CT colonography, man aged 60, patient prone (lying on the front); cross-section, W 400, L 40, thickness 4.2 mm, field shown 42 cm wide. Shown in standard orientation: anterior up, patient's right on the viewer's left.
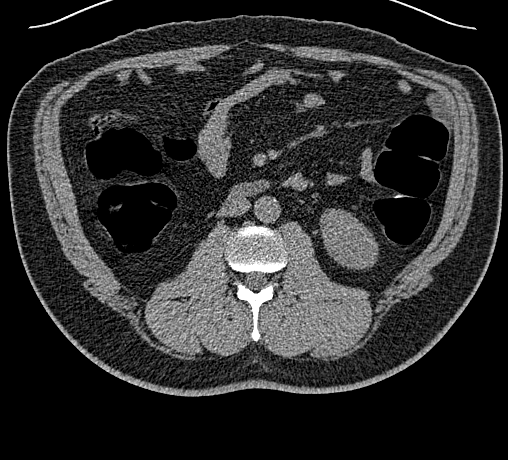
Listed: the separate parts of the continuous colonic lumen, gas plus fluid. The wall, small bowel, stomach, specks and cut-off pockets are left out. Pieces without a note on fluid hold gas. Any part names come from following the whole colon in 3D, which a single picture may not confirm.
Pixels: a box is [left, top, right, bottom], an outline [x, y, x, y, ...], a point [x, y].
Level: about 7 cm above the top of the iliac crests. The open lumen of the colon shows in 5 places.
1. Transverse colon, on the patient's right: [88, 129, 159, 176]; 3.0 cm wide.
2. Ascending colon, on the patient's right: outline [148, 184, 159, 184, 173, 194, 172, 205, 145, 193, 141, 194, 157, 210, 168, 213, 168, 219, 147, 238, 124, 240, 116, 237, 99, 215, 105, 220, 114, 220, 128, 199, 128, 193, 125, 192, 119, 199, 108, 200, 105, 203, 100, 201, 101, 196, 112, 189, 130, 190]; 3.3 cm wide.
3. Sigmoid colon, on the patient's left: outline [416, 116, 436, 122, 447, 133, 443, 155, 437, 159, 422, 152, 407, 152, 430, 162, 429, 165, 438, 172, 434, 187, 424, 196, 381, 183, 375, 170, 383, 153, 399, 150, 388, 144, 393, 131]; 3.1 cm wide.
4. Descending colon, on the patient's left: [376, 200, 392, 215]; 0.8 cm wide.
5. Descending colon, on the patient's left: [386, 199, 428, 242]; 2.8 cm wide.
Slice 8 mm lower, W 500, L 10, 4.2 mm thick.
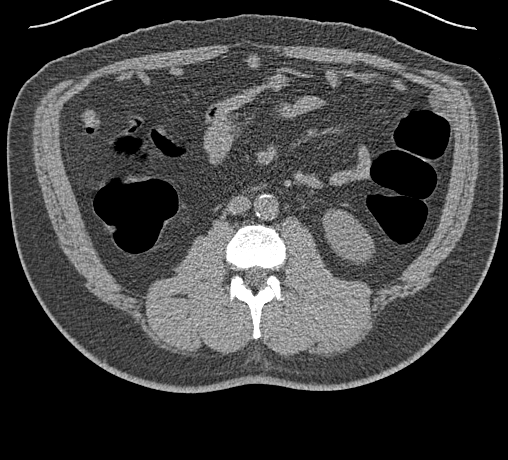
The open lumen of the colon shows in 4 places.
1. Ascending colon, on the patient's right: [94, 180, 177, 251]; 4.0 cm wide.
2. Descending colon, on the patient's left: [368, 196, 425, 240]; 3.4 cm wide.
3. Sigmoid colon, on the patient's left: [371, 152, 435, 197]; 3.0 cm wide.
4. Sigmoid colon, on the patient's left: [395, 112, 448, 156]; 3.4 cm wide.
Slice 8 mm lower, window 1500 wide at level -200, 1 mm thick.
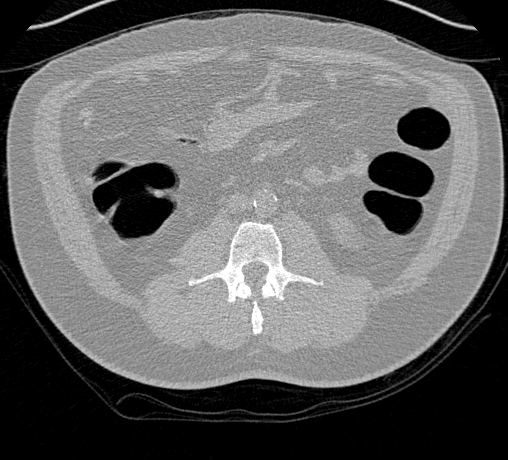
The open lumen of the colon shows in 5 places.
1. Upper cecum or lowest ascending colon, on the patient's right: outline [105, 163, 122, 164, 117, 170, 105, 177, 99, 177, 98, 176, 101, 174, 100, 173, 93, 175]; 0.9 cm wide.
2. Ascending colon, on the patient's right: outline [152, 163, 165, 165, 173, 174, 174, 182, 162, 188, 147, 183, 144, 193, 168, 200, 172, 203, 171, 212, 152, 232, 125, 237, 112, 224, 122, 199, 119, 197, 105, 211, 100, 211, 93, 200, 94, 190, 135, 167]; 3.5 cm wide.
3. Descending colon, on the patient's left: outline [369, 191, 382, 191, 392, 196, 415, 200, 421, 207, 418, 218, 404, 232, 399, 233, 389, 229, 385, 222, 365, 205, 364, 196]; 2.8 cm wide.
4. Sigmoid colon, on the patient's left: [369, 152, 433, 196]; 3.1 cm wide.
5. Sigmoid colon, on the patient's left: [398, 108, 449, 148]; 3.3 cm wide.